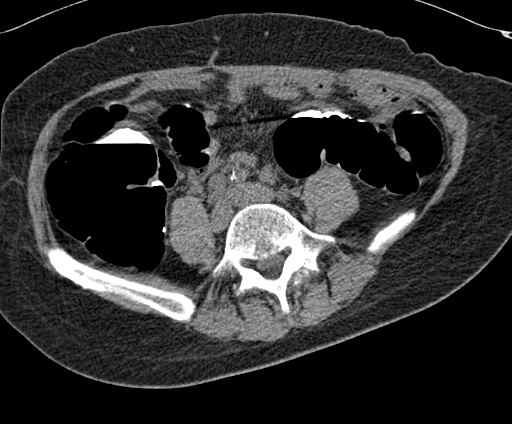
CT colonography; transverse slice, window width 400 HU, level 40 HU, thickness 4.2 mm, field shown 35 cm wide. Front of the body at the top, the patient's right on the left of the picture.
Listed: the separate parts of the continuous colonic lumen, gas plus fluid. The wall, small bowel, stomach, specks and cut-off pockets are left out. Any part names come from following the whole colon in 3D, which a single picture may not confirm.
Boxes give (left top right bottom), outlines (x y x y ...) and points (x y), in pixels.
Patient prone (lying on the front): fluid settles along the front wall.
Level: about 1 cm below the iliac crests. The open lumen of the colon shows in 5 places.
Colon, on the patient's right, at (47 129 164 263): 4.9 cm wide, about 5% fluid, tagged (650 HU), up to 12 mm deep, fluid at (96 129 150 145). Colon, on the patient's right, at (73 110 110 139): 1.7 cm wide, gas only. Colon, on the patient's right, at outline (181 108 195 112 202 121 202 129 207 140 206 144 195 153 205 156 202 162 197 163 185 159 184 155 176 148 173 142 174 138 170 135 172 130 171 123 164 123 166 117): 2.1 cm wide, gas only. Colon, on the patient's left, at outline (308 111 339 112 349 120 369 124 377 136 384 135 398 159 407 164 416 185 407 191 394 191 386 180 381 185 373 184 361 177 361 165 350 171 339 159 328 160 325 145 320 147 319 163 311 172 290 173 277 157 276 135 294 115): 3.0 cm wide, fluid fills about 5%, tagged bright, near 740 HU, up to 7 mm deep, fluid at (293 111 348 120). Colon, on the patient's left, at outline (414 115 424 116 436 130 438 135 436 144 440 149 435 165 422 174 420 174 411 151 397 137 400 122): 2.3 cm wide, gas only.